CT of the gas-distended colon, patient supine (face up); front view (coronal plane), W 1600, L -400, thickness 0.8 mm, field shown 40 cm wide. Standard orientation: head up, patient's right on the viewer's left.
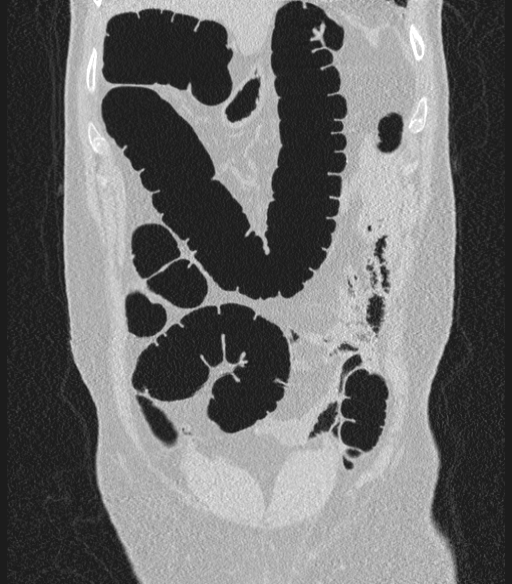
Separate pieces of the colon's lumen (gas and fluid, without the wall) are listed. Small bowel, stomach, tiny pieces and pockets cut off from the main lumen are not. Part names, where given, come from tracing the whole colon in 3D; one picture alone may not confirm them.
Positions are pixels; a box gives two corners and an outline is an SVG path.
9 separate pieces of colon lumen.
Loop of colon, across the midline, at outline M292 1L303 9L306 3L318 7L343 32L339 48L327 46L322 19L308 39L321 45L311 53L331 54L330 63L319 69L333 67L338 74V89L326 95L345 100L344 116L333 118L342 128L330 131L345 138L344 147L333 151L345 162L340 171L326 172L339 176L340 186L338 196H328L338 206L325 216L334 221L329 245L320 247L325 257L316 268L307 267L312 275L292 295L279 289L274 296L253 298L238 285L222 288L195 257L190 238H180L163 220L153 204V194L161 191L146 188L145 168L135 169L124 153L128 145L119 146L108 132L102 103L118 87L146 88L167 102L209 156L210 179L241 207L249 224L243 236L253 232L268 255L267 214L283 147L272 37L278 10Z: 4.9 cm wide, no fluid. Loop of colon, on the patient's right, at x1=103 y1=9 x2=232 y2=105: 5.2 cm wide, filled with gas. Loop of colon, on the patient's right, at x1=126 y1=293 x2=165 y2=336: 2.6 cm wide, filled with gas. Loop of colon, on the patient's right, at x1=132 y1=224 x2=179 y2=277: 3.2 cm wide, gas only. Loop of colon, on the patient's right, at outline M228 303L248 307L253 321L258 316L279 328L289 354L285 381L276 376L272 381L283 389L275 408L235 431L224 430L208 413L216 381L229 374L240 382L234 370L248 362L244 350L236 362L227 360L223 332L222 360L213 366L199 354L208 373L191 396L161 400L132 381L139 357L149 345H159L158 337L174 325L183 328L181 320L194 310L215 306L220 315V306Z: 4.5 cm wide, filled with gas. Loop of colon, on the patient's right, at outline M138 397H142L151 402L150 405L159 410L167 422L170 423L172 429L175 432V438L171 442L164 441L155 433L147 419L142 405L139 403Z: 1.3 cm wide, filled with gas. Loop of colon, on the patient's right, at outline M182 259L189 261L186 265L187 268L194 264L206 283V293L202 300L199 304L191 307L174 304L151 289L147 283L172 263Z: 3.1 cm wide, no fluid. Loop of colon, on the patient's left, at x1=341 y1=370 x2=387 y2=450: 2.8 cm wide, filled with gas. Loop of colon, on the patient's left, at x1=378 y1=114 x2=402 y2=151: 1.7 cm wide, gas-filled, no fluid.